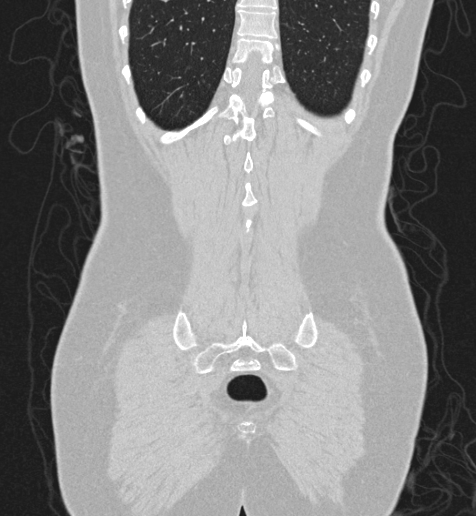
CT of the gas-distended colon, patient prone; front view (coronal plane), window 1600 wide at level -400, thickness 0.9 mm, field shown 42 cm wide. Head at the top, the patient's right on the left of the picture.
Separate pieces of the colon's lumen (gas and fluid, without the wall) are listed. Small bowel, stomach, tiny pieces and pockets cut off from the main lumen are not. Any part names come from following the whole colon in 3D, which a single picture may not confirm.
Boxes give (left top right bottom), outlines (x y x y ...) and points (x y), in pixels.
Colon lumen: one piece.
1. Rectosigmoid region, near the midline: (228 375 265 399); 2.1 cm wide; filled with gas.